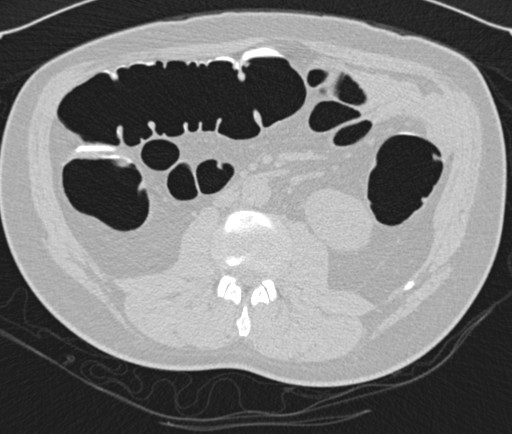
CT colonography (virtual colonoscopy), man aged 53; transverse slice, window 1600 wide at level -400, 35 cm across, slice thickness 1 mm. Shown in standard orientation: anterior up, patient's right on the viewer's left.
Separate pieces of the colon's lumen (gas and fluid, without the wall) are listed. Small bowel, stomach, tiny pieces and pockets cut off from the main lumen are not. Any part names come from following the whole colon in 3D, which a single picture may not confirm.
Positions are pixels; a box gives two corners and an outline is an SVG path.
The fluid lies against the front wall of the bowel, so the patient is prone (face down).
The slice lies about 7 cm above the iliac crests. Colon lumen: 3 pieces.
| Part | Side | Place | Width | Content |
| --- | --- | --- | --- | --- |
| transverse colon | on the patient's right | outline M260 48L281 55L300 77L305 95L295 111L267 126L254 108L259 130L250 137L219 132L220 116L212 130H204L201 120L190 130L184 121L176 135L158 133L150 119L151 134L133 145L118 124L113 144L85 140L58 115L76 87L101 73L117 81L119 69L134 65L158 61L165 69L178 61L207 67L217 57H229L238 62L231 68L243 82L242 68L251 63L241 58Z | 3.9 cm | a little fluid, tagged bright, near 570 HU, up to 10 mm deep, fluid at x1=241 y1=48 x2=281 y2=61 and x1=215 y1=57 x2=238 y2=66 |
| ascending colon | on the patient's right | x1=63 y1=144 x2=148 y2=230 | 3.9 cm | 10% of it is fluid, contrast-tagged, about 320 HU, up to 12 mm deep, fluid at x1=74 y1=144 x2=121 y2=160 |
| descending colon | on the patient's left | x1=368 y1=135 x2=441 y2=224 | 4.0 cm | filled with gas |